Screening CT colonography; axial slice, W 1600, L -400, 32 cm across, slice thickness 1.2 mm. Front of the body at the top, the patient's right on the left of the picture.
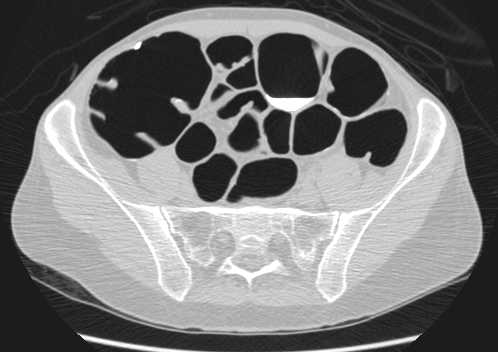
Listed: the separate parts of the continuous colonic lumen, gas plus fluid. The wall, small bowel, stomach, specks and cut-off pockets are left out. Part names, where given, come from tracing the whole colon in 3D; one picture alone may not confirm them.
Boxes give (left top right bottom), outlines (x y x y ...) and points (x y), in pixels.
Position: supine, as the fluid layers on the back side.
Height: about 5 cm below the top of the iliac crests. 6 separate pieces of colon lumen.
1. Cecum near the ascending colon, on the patient's right: outline (170 32 198 41 210 68 210 79 194 108 180 97 169 98 179 113 189 116 172 142 161 144 146 132 136 131 133 134 152 150 138 157 124 156 94 127 91 116 104 121 106 115 90 105 92 90 95 85 116 89 116 77 99 77 106 65 124 52 139 49 144 41); 4.1 cm wide; gas-filled; some tagged residue lies along the wall.
2. Sigmoid colon, near the midline: (228 158 296 201); 2.4 cm wide; gas only.
3. Transverse colon, near the midline: (259 34 319 110); 3.8 cm wide; fluid fills about 10%, tagged (2630 HU), up to 11 mm deep, fluid at (267 94 311 110).
4. Sigmoid colon, on the patient's left: (293 105 340 154); 2.8 cm wide; gas only.
5. Transverse colon, on the patient's left: (327 48 386 115); 3.2 cm wide; gas only.
6. Junction of the sigmoid and descending colon, on the patient's left: (345 110 406 165); 2.8 cm wide; gas only.